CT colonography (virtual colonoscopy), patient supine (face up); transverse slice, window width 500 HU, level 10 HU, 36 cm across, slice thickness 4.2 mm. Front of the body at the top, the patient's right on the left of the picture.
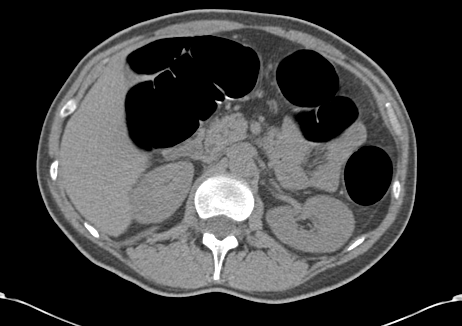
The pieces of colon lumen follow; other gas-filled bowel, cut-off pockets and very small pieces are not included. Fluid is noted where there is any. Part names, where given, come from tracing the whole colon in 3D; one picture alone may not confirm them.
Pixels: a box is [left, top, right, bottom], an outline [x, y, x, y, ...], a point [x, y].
Level: about 10 cm above the top of the iliac crests. The open lumen of the colon shows in 4 places.
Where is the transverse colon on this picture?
Stretch from the transverse colon to the ascending colon, on the patient's right, outline [209, 36, 233, 42, 255, 54, 253, 85, 240, 96, 230, 96, 208, 78, 222, 98, 212, 99, 212, 111, 207, 117, 196, 119, 192, 133, 171, 145, 153, 145, 143, 137, 142, 142, 132, 130, 128, 96, 147, 82, 155, 90, 155, 79, 165, 72, 176, 79, 173, 64, 186, 56, 195, 62, 194, 39], 4.5 cm wide; on the patient's left, [277, 51, 332, 105], 3.8 cm wide; on the patient's left, outline [337, 98, 346, 99, 352, 104, 355, 109, 354, 117, 347, 124, 326, 137, 316, 139, 309, 136, 305, 127, 309, 119, 313, 118, 314, 122, 318, 125, 320, 123, 319, 109, 331, 104], 2.1 cm wide.
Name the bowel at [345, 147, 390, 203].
Descending colon, 3.5 cm wide.